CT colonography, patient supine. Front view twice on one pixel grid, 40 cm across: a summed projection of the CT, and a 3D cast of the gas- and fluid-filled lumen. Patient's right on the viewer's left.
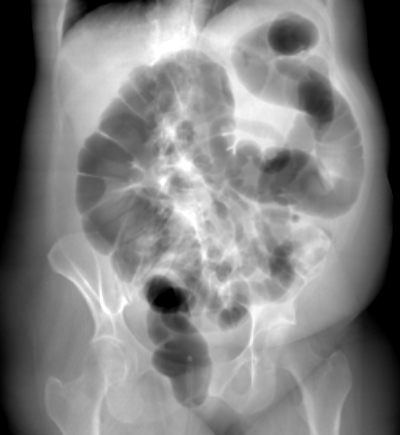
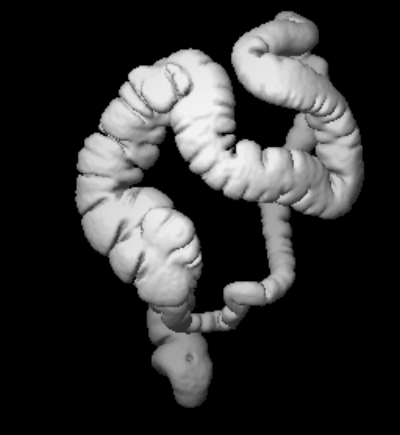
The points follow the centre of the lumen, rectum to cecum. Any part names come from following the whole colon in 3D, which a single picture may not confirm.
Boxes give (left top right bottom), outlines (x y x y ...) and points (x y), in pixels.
Rectum: (198 397) to (185 366) to (177 330) to (172 311).
Rectosigmoid region: (172 311) to (180 298) to (164 293).
Sigmoid colon: (164 293) to (161 294) to (172 317) to (195 320) to (229 323) to (240 306) to (245 292) to (276 283).
Junction of the sigmoid and descending colon: (276 283) to (280 265) to (278 239) to (274 222).
Descending colon: (274 222) to (269 185) to (297 158) to (315 124) to (318 86) to (298 62) to (286 49).
Splenic flexure: (286 49) to (296 34) to (298 39) to (280 38).
Transverse colon: (280 38) to (249 50) to (262 78) to (298 84) to (323 102) to (338 134) to (349 170) to (327 198) to (306 178) to (276 176) to (240 174) to (209 151) to (208 114) to (199 84) to (182 77).
Hepatic flexure: (182 77) to (152 97) to (131 129).
Ascending colon: (131 129) to (114 159) to (107 198) to (132 220).
Cecum-ascending junction: (132 220) to (159 240).
Cecum: (159 240) to (172 274) to (173 284).
Length along the centre, lowest rectum to cecum: 171 cm. Gas 2,370 mL, fluid 130 mL. Most fluid lies in the transverse colon (40 mL). Widest in the ascending colon, 4.6 cm. Above the iliac crests, the splenic flexure rises 18 cm and the hepatic flexure 11 cm.